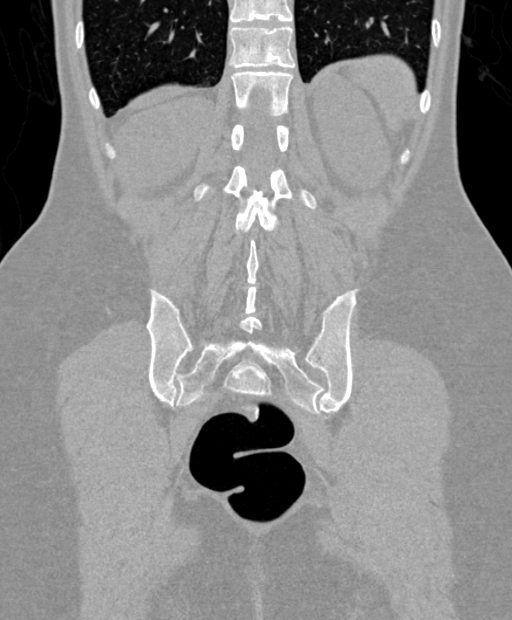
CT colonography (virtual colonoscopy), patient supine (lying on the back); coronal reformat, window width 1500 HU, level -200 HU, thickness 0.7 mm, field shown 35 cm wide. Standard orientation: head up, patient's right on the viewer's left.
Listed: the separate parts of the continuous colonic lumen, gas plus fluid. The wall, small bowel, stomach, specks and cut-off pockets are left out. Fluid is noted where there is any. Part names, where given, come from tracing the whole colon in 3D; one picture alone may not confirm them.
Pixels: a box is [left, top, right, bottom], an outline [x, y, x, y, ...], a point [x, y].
One piece of colon lumen.
| Part | Side | Place | Width | Content |
| --- | --- | --- | --- | --- |
| stretch from the rectum to the sigmoid colon | across the midline | [190, 404, 304, 521] | 3.9 cm | gas-filled; some tagged residue lies along the wall |